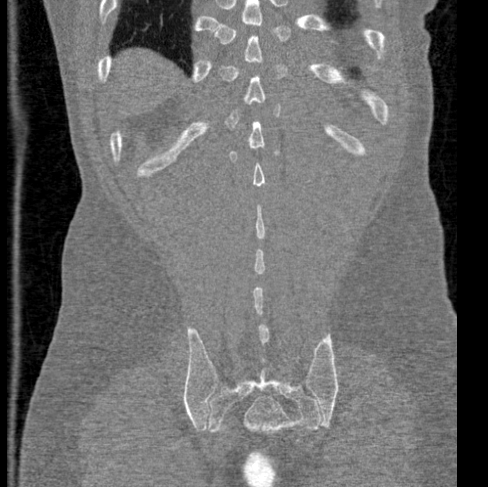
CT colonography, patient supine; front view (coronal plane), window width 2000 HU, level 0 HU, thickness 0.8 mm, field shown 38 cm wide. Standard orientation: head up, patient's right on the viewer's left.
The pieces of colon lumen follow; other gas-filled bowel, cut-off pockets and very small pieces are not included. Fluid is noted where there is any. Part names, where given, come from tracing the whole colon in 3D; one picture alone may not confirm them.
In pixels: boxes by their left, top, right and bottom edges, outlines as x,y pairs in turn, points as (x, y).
The open lumen of the colon shows in one place.
1. Rectum, near the midline: (l=243, t=452, r=275, b=484); 2.1 cm wide; filled with fluid, contrast-tagged, about 940 HU.